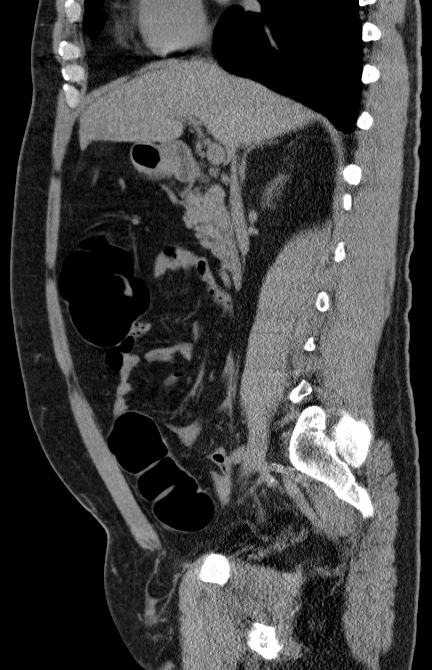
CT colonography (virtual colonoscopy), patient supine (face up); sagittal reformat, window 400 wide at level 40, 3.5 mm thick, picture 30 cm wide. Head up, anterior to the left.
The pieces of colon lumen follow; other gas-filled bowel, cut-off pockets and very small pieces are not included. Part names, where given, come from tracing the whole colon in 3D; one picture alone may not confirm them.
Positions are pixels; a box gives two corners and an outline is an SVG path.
The plane lies 3 cm right of the midline. 5 separate pieces of colon lumen.
Transverse colon at x1=60 y1=242 x2=136 y2=344: 3.9 cm wide, no fluid. Sigmoid colon at x1=109 y1=415 x2=164 y2=471: 3.2 cm wide, gas-filled, no fluid. Transverse colon at x1=132 y1=280 x2=147 y2=309: 0.8 cm wide, gas-filled, no fluid. Sigmoid colon at outline M164 460L170 461L176 470L182 474V476L167 483L164 487L156 492L154 496L148 497L144 495L141 489V477L157 467Z: 1.5 cm wide, gas-filled, no fluid. Sigmoid colon at outline M186 480H191L194 483V496L196 498L205 497L211 507L208 519L200 527L192 529L178 528L162 520L155 511V507Z: 2.5 cm wide, filled with gas.